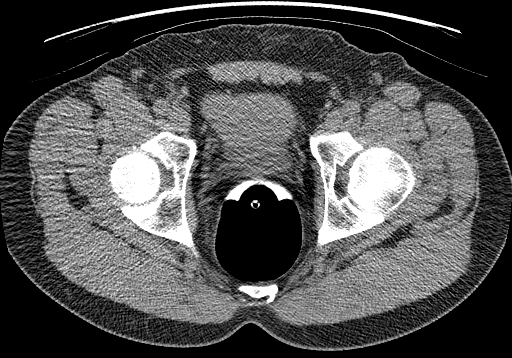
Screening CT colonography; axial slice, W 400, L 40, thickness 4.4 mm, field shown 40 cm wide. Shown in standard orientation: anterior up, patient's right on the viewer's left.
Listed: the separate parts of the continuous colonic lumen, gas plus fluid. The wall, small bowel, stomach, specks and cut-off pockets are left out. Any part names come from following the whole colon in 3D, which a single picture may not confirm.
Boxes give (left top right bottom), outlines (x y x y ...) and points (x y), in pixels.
Position: prone (face down), as the fluid layers on the anterior side.
Height: about 15 cm below the top of the iliac crests. Colon lumen: one piece.
Rectum, near the midline, at (216 181 300 279): 6.4 cm wide, fluid fills about 10%, tagged bright, near 570 HU, fluid at outline (249 181 269 182 286 191 290 195 290 198 289 200 286 199 285 201 279 202 273 190 271 191 265 187 259 186 252 187 251 185 250 188 248 186 245 191 244 189 241 192 239 198 236 201 234 202 233 199 231 199 230 201 228 201 227 199 226 201 226 197 232 190).